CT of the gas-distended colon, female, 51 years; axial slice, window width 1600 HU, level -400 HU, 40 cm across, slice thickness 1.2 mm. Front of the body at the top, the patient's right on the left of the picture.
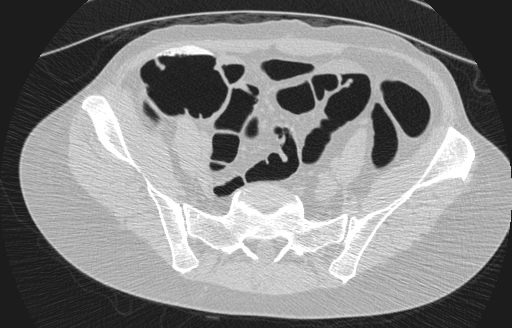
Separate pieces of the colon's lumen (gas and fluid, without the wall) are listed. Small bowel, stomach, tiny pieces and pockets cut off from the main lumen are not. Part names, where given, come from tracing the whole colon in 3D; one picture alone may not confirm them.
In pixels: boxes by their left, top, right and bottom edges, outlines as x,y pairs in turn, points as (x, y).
The fluid lies against the anterior wall of the bowel, so the patient is prone (lying on the front).
Level: about 4 cm below the top of the iliac crests. 2 separate pieces of colon lumen.
1. Cecum, on the patient's right: (l=141, t=46, r=227, b=117); 4.2 cm wide; fluid fills about 10%, tagged bright, near 350 HU, up to 9 mm deep, fluid at (l=160, t=46, r=211, b=56).
2. Sigmoid colon, on the patient's left: outline (388,81,407,85,418,92,426,101,429,116,424,128,418,134,411,136,406,133,388,107,382,89,383,82); 2.7 cm wide; gas-filled, no fluid.